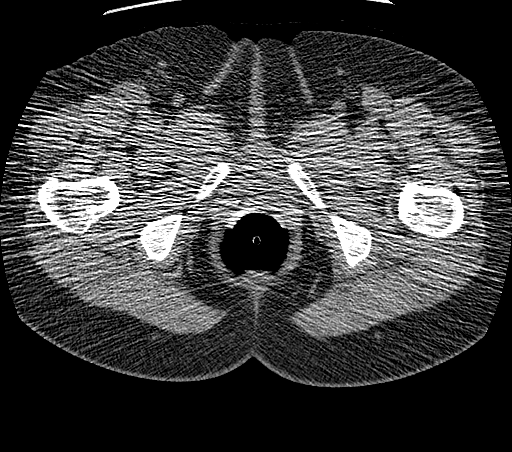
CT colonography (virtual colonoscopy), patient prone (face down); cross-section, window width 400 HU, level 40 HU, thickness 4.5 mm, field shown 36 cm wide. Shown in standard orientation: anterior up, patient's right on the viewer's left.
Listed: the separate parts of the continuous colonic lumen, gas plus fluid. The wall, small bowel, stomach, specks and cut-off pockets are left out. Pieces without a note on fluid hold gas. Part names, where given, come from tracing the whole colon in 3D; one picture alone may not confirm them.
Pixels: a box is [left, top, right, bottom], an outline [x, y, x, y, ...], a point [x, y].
The slice lies about 17 cm below the iliac crests. The open lumen of the colon shows in one place.
1. Rectum, near the midline: [223, 214, 286, 270]; 3.3 cm wide; gas-filled; some tagged residue lies along the wall.